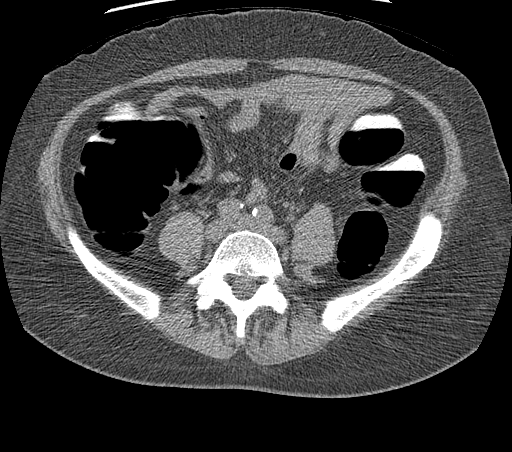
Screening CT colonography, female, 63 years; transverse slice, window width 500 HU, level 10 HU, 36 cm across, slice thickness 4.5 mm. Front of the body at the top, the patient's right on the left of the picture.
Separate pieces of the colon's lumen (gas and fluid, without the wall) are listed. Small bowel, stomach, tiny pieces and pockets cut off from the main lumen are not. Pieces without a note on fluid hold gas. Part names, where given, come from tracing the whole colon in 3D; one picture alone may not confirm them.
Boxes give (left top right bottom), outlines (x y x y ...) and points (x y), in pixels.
Patient prone (face down): fluid settles along the anterior wall.
Height: about 1 cm below the iliac crests. Colon lumen: 5 pieces.
1. Stretch from the ascending colon to the cecum, on the patient's right: (76 109 198 228); 4.9 cm wide; fluid fills about 10%, near 170 HU, fluid at outline (118 109 126 109 144 116 149 115 174 117 177 118 177 121 169 121 168 123 164 121 148 121 147 123 141 121 125 121 120 122 111 128 107 122 105 123 103 119) and (88 135 102 143).
2. Ascending colon, on the patient's right: (97 234 141 249); 1.0 cm wide.
3. Junction of the sigmoid and descending colon, on the patient's left: (338 212 386 276); 3.0 cm wide.
4. Sigmoid colon, on the patient's left: (341 115 402 163); 2.7 cm wide; 30% of it is fluid, tagged (350 HU), up to 12 mm deep, fluid at (353 115 401 131).
5. Sigmoid colon near the descending colon, on the patient's left: outline (408 154 419 158 423 171 417 186 404 204 399 205 391 202 383 189 371 189 363 185 363 176 375 173 376 169); 2.5 cm wide; about 30% fluid, tagged (340 HU), up to 14 mm deep, fluid at (376 154 423 173).
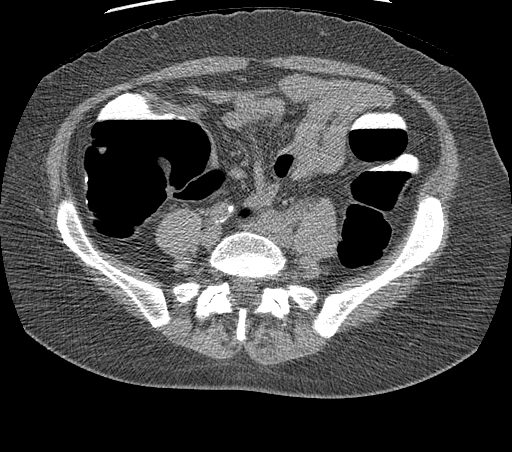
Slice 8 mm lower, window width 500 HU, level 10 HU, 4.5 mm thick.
The open lumen of the colon shows in 4 places.
1. Cecum near the ascending colon, on the patient's right: outline (126 93 142 94 157 113 183 116 200 129 209 147 203 168 178 188 171 184 171 160 157 153 153 162 163 178 164 198 148 215 126 226 131 229 129 234 112 235 96 225 106 224 109 219 89 205 86 154 92 149 100 157 108 151 108 144 94 142 98 138 93 135 95 121 109 101); 5.0 cm wide; 15% of it is fluid, tagged (340 HU), up to 23 mm deep, fluid at (95 93 187 124).
2. Junction of the sigmoid and descending colon, on the patient's left: (338 205 390 266); 3.1 cm wide.
3. Sigmoid colon, on the patient's left: (350 113 405 160); 3.2 cm wide; 35% of it is fluid, tagged (350 HU), up to 14 mm deep, fluid at (350 113 405 132).
4. Junction of the sigmoid and descending colon, on the patient's left: outline (404 154 411 156 411 172 397 184 393 203 389 208 383 209 356 198 352 185 363 173 368 173 372 168 392 164); 2.5 cm wide; fluid fills about 25%, tagged (360 HU), up to 14 mm deep, fluid at (369 154 411 173).
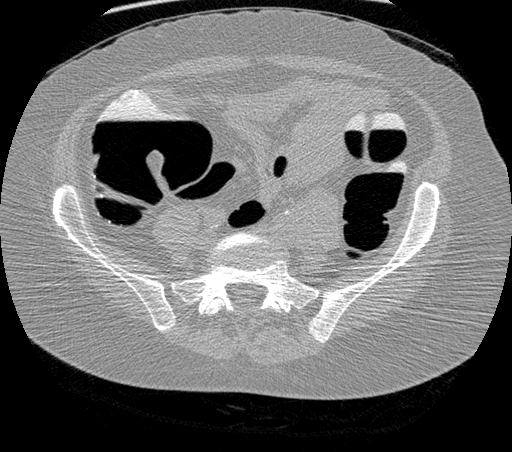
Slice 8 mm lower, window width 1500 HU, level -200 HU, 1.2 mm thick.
4 separate pieces of colon lumen.
1. Cecum near the ascending colon, on the patient's right: outline (132 89 145 91 168 113 194 117 211 139 204 171 173 189 162 174 166 158 163 153 156 148 148 152 144 162 161 193 153 204 114 189 95 172 101 156 99 151 93 151 97 119 111 101); 4.4 cm wide; fluid fills about 20%, tagged bright, near 350 HU, up to 25 mm deep, fluid at (97 89 196 124).
2. Ascending colon near the cecum, on the patient's right: outline (104 198 109 201 116 201 123 205 128 204 137 208 140 217 130 224 113 222 109 218 103 216 97 206 96 200); 1.4 cm wide.
3. Junction of the sigmoid and descending colon, on the patient's left: outline (398 162 405 164 405 172 394 206 381 214 386 219 381 221 382 224 388 225 384 239 374 248 366 250 349 245 344 235 348 234 344 233 344 226 349 223 343 217 348 184 357 176 385 174); 3.1 cm wide; about 5% fluid, contrast-tagged, about 340 HU, up to 10 mm deep, fluid at (386 162 405 175).
4. Sigmoid colon, on the patient's left: (344 113 405 161); 2.5 cm wide; fluid fills about 35%, contrast-tagged, about 320 HU, up to 15 mm deep, fluid at (344 113 405 133).